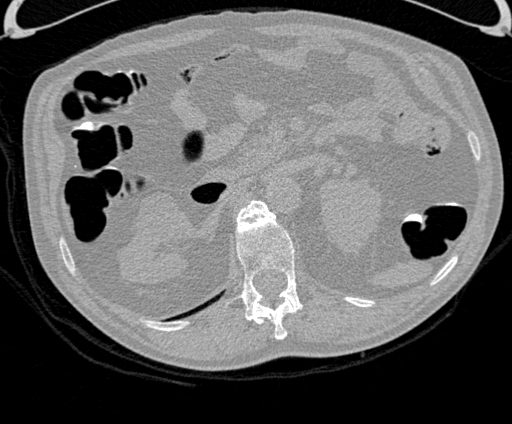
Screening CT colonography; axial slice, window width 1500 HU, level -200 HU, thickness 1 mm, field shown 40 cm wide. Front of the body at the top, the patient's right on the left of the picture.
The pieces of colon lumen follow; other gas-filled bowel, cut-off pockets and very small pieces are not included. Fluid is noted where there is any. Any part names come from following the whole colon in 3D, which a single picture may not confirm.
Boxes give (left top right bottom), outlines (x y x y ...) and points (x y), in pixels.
The fluid lies against the front wall of the bowel, so the patient is prone.
Level: about 10 cm above the iliac crests. Colon lumen: 6 pieces.
1. Transverse colon, on the patient's right: (62 92 83 119); 1.4 cm wide.
2. Ascending colon, on the patient's right: outline (103 170 117 171 121 176 121 183 113 195 104 189 107 205 101 208 105 217 101 231 90 240 81 240 76 235 71 205 66 200 66 184 72 177 95 178); 2.8 cm wide.
3. Transverse colon near the hepatic flexure, on the patient's right: (72 122 116 169); 2.9 cm wide; 15% of it is fluid, contrast-tagged, about 660 HU, up to 9 mm deep, fluid at (76 122 102 132).
4. Transverse colon, on the patient's right: outline (88 71 95 71 107 77 112 77 118 74 119 71 128 71 127 78 131 85 131 91 127 95 126 100 122 102 125 98 123 95 116 99 106 95 99 102 110 106 99 112 90 110 84 99 86 97 95 103 98 100 96 95 90 90 79 89 74 85 75 79); 1.7 cm wide; a trace of fluid.
5. Transverse colon near the hepatic flexure, on the patient's right: (119 126 131 148); 0.9 cm wide.
6. Descending colon, on the patient's left: outline (446 203 456 203 464 210 466 217 463 228 455 238 443 238 446 249 440 254 425 258 414 256 403 236 404 219 413 214 419 215 422 218 419 222 419 230 423 231 429 216 426 211 432 207 444 206); 2.5 cm wide; fluid fills about 5%, tagged bright, near 950 HU, up to 7 mm deep, fluid at (404 214 422 222).